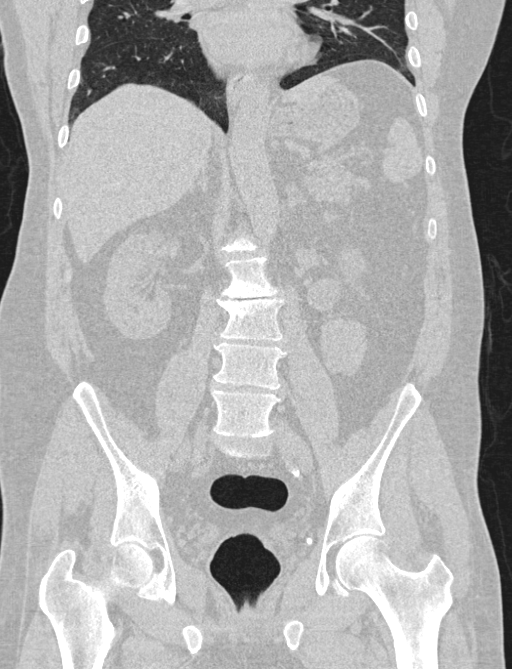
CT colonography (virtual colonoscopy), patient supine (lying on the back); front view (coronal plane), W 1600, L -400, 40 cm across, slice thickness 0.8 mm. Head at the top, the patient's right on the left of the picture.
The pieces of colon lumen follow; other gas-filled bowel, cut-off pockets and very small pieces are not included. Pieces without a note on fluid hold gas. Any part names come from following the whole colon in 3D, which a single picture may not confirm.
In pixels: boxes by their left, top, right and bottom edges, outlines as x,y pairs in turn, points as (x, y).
2 separate pieces of colon lumen.
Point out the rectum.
Near the midline, outline (240,535,255,537,276,559,279,571,255,598,251,599,246,594,242,596,239,606,212,575,210,565,222,543), 4.4 cm wide.
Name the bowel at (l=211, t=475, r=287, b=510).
Sigmoid colon, 2.6 cm wide.